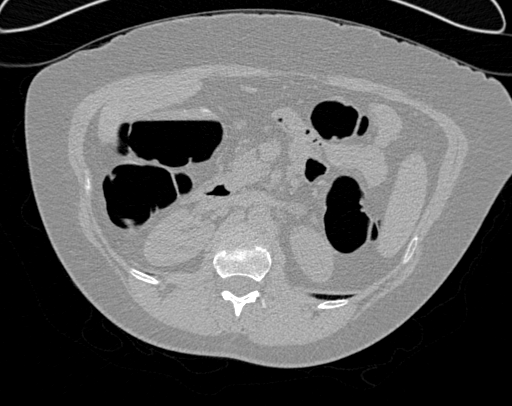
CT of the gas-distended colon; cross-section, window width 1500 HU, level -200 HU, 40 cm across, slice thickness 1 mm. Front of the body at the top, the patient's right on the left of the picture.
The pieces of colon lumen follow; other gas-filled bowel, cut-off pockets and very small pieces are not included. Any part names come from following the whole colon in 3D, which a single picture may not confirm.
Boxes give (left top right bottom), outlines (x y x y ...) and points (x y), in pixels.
Patient prone (lying on the front): fluid settles along the anterior wall.
Level: about 11 cm above the top of the iliac crests. Colon lumen: 6 pieces.
| Part | Side | Place | Width | Content |
| --- | --- | --- | --- | --- |
| hepatic flexure | on the patient's right | (103 165 176 227) | 3.7 cm | filled with gas |
| transverse colon | on the patient's right | (119 107 221 166) | 4.2 cm | about 20% fluid, not tagged, about 40 HU, up to 12 mm deep, fluid at (138 107 217 121) |
| hepatic flexure | on the patient's right | (176 174 191 193) | 1.0 cm | filled with gas |
| transverse colon | on the patient's left | (311 102 357 138) | 2.6 cm | filled with gas |
| descending colon | on the patient's left | (324 176 368 252) | 3.2 cm | gas only |
| transverse colon | on the patient's left | (358 117 367 134) | 0.6 cm | gas-filled, no fluid |